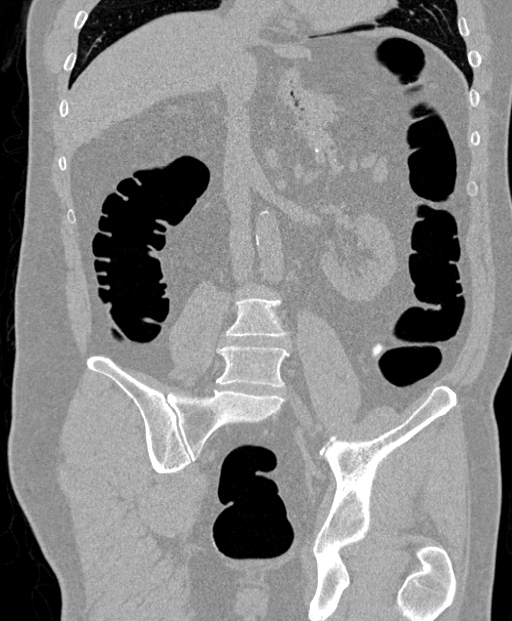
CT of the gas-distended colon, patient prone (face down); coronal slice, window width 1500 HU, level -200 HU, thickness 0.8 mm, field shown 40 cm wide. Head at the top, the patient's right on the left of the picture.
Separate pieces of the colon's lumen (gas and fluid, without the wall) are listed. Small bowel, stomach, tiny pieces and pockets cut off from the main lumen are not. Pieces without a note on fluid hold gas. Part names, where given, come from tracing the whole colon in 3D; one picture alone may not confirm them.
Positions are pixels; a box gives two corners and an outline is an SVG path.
The open lumen of the colon shows in 7 places.
Ascending colon near the hepatic flexure, on the patient's right, at outline M181 157L201 162L208 182L177 223L154 219L165 230L152 232L164 236V244L158 250L146 244V253L159 262L157 282L165 284L160 296L168 299V311L162 321L141 318L159 331L150 340H133L113 319L112 303L99 295V288L111 287L99 283L98 276L108 273L96 271L94 263L111 258L95 255L93 240L98 233L112 236L99 228V220L108 216L102 211L108 196L129 199L117 190L122 180L131 178L140 187L135 172L161 170Z: 4.0 cm wide. Rectum near the sigmoid colon, near the midline, at x1=213 y1=446 x2=293 y2=557: 4.8 cm wide. Left colic (splenic) flexure, on the patient's left, at x1=377 y1=38 x2=423 y2=83: 2.7 cm wide. Sigmoid-descending junction, on the patient's left, at x1=379 y1=346 x2=441 y2=385: 3.0 cm wide. Descending colon, on the patient's left, at outline M422 205L446 211L456 226L452 238L458 241L459 255L457 260L447 261L455 265L458 274L455 282L461 291L455 296H462L464 301L454 334L443 340L412 341L395 333L399 319L409 308H442L440 303L422 301L416 296V284L409 269L410 255L418 252L412 248L413 229L416 222L425 218L418 215Z: 3.2 cm wide. Descending colon, on the patient's left, at x1=407 y1=115 x2=455 y2=201: 3.6 cm wide. Descending colon near the left colic (splenic) flexure, on the patient's left, at x1=413 y1=106 x2=432 y2=116: 0.7 cm wide.